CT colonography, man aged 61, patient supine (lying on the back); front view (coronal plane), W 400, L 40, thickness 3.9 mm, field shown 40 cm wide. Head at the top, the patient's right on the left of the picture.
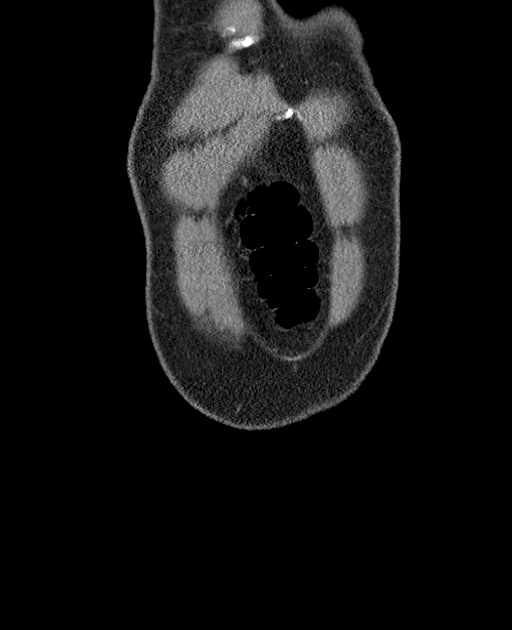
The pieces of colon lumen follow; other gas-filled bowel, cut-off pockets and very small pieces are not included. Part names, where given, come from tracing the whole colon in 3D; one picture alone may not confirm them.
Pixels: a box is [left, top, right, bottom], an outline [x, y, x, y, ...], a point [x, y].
Colon lumen: one piece.
1. Transverse colon, on the patient's left: [243, 184, 315, 319]; 3.0 cm wide; filled with gas.